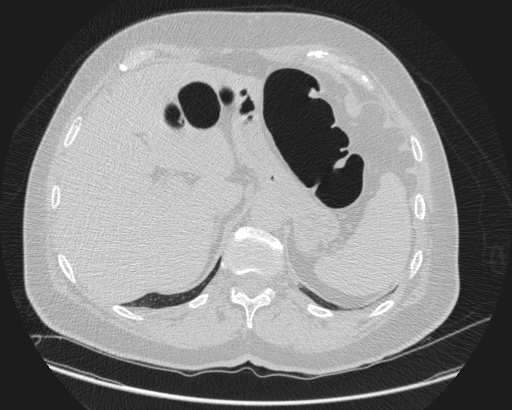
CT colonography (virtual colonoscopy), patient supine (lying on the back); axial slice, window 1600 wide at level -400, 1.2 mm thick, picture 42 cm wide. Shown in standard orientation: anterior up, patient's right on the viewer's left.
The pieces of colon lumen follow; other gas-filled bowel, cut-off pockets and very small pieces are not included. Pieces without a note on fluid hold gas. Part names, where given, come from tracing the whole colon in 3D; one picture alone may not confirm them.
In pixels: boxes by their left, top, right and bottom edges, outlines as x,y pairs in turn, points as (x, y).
The slice lies about 12 cm above the top of the iliac crests. 4 separate pieces of colon lumen.
Hepatic flexure, on the patient's right, at (l=166, t=106, r=179, b=125): 1.0 cm wide. Hepatic flexure, on the patient's right, at (l=179, t=83, r=219, b=127): 2.9 cm wide. Hepatic flexure, near the midline, at (l=220, t=90, r=231, b=103): 0.8 cm wide. Splenic flexure running into the transverse colon, on the patient's left, at outline (282,69,298,70,316,81,318,90,310,87,307,96,329,105,333,117,329,127,338,128,347,137,347,145,338,149,347,152,333,163,332,169,343,168,354,154,362,160,360,192,344,206,331,207,323,202,316,194,318,180,308,187,300,179,266,124,265,84,272,73): 4.8 cm wide.